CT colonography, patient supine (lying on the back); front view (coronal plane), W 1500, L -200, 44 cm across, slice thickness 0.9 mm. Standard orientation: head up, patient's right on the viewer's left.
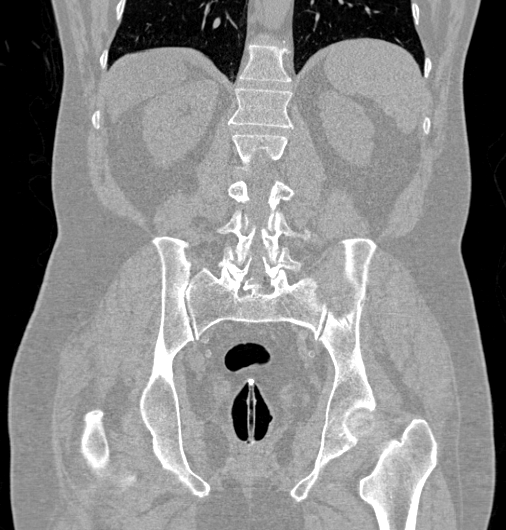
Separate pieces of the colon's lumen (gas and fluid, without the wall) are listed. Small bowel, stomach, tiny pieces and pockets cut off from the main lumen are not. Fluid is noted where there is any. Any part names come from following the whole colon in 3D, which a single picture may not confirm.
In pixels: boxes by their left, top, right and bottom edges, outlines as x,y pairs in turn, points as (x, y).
3 separate pieces of colon lumen.
1. Upper rectum or lowest sigmoid colon, near the midline: (l=225, t=344, r=269, b=370); 1.9 cm wide.
2. Rectum, near the midline: outline (246,384,248,390,246,398,243,400,246,404,247,437,245,440,242,440,237,435,234,427,232,409,236,397); 1.3 cm wide.
3. Rectum, near the midline: outline (255,386,268,410,268,413,271,416,267,424,265,433,258,440,255,439,254,436,256,426,255,423,257,403,254,391); 1.2 cm wide.